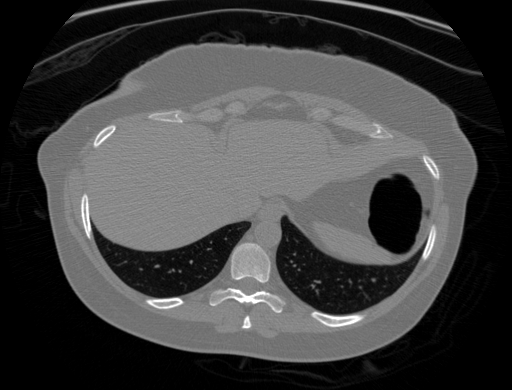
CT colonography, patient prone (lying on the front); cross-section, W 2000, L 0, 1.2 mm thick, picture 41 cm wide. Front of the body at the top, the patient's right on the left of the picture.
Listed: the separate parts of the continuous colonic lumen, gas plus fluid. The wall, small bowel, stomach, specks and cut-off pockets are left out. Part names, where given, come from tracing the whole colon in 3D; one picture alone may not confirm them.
Pixels: a box is [left, top, right, bottom], an outline [x, y, x, y, ...], a point [x, y].
Height: about 21 cm above the iliac crests. Colon lumen: one piece.
1. Splenic flexure, on the patient's left: [369, 175, 421, 253]; 4.1 cm wide; gas only.